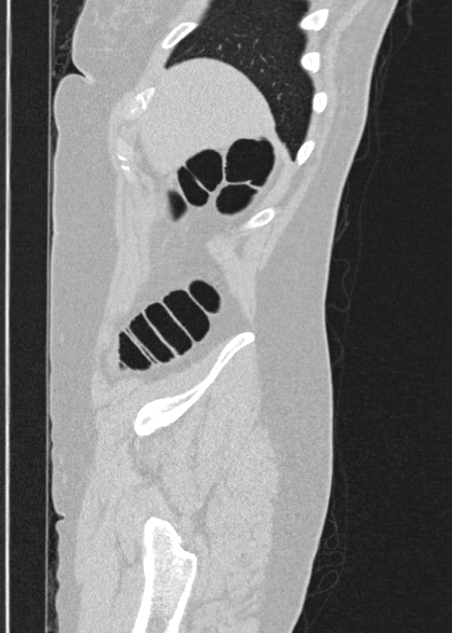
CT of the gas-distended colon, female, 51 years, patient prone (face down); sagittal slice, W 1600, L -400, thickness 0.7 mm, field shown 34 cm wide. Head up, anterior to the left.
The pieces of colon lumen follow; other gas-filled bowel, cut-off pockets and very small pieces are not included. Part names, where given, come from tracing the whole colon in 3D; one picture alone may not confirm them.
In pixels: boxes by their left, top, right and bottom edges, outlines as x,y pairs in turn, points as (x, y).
The plane lies 12 cm right of the midline. 9 separate pieces of colon lumen.
1. Cecum: outline (122,332,135,345,140,353,150,362,146,368,132,368,120,358,113,358,111,356,113,354,120,353,119,349,116,346,119,343,117,341,120,338,120,334); 1.4 cm wide; fluid fills about 5%, up to 7 mm deep, fluid at (l=111, t=354, r=120, b=358).
2. Cecum: outline (140,314,156,337,169,350,172,356,169,357,168,360,162,361,157,358,150,351,150,349,137,337,130,327,131,322); 1.2 cm wide; filled with gas.
3. Cecum: outline (155,303,160,304,164,308,174,323,189,339,190,346,181,354,164,338,147,316,147,307); 1.4 cm wide; no fluid.
4. Cecum: outline (174,291,184,291,205,315,208,321,208,328,199,340,193,338,186,327,164,302,165,297); 1.7 cm wide; gas only.
5. Transverse colon: (l=170, t=193, r=185, b=217); 0.9 cm wide; gas only.
6. Transverse colon: (l=178, t=150, r=221, b=205); 2.2 cm wide; gas only.
7. Cecum near the ascending colon: outline (194,281,202,281,203,283,211,287,218,295,218,306,214,312,206,310,204,306,193,296,190,291,190,286); 1.4 cm wide; gas only.
8. Ascending colon near the right colic (hepatic) flexure: (l=217, t=184, r=255, b=213); 1.9 cm wide; gas-filled, no fluid.
9. Right colic (hepatic) flexure running into the ascending colon: (l=225, t=139, r=273, b=184); 2.9 cm wide; gas-filled, no fluid.